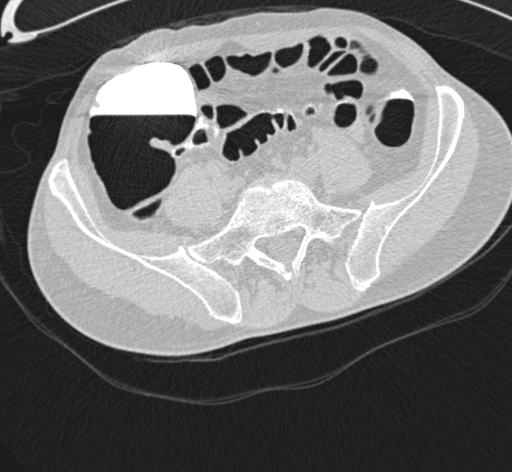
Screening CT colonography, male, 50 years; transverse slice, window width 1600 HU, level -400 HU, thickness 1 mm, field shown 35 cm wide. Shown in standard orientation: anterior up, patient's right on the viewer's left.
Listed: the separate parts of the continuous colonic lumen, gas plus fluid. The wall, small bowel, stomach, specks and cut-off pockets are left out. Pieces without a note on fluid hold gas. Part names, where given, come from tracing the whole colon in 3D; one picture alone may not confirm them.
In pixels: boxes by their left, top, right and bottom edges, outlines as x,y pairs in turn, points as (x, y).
Patient prone (face down): fluid settles along the anterior wall.
The slice lies about 4 cm below the iliac crests. The open lumen of the colon shows in 3 places.
Cecum near the ascending colon, on the patient's right, at (l=88, t=64, r=194, b=208): 4.9 cm wide, fluid fills about 40%, tagged bright, near 1740 HU, up to 37 mm deep, fluid at (l=91, t=64, r=194, b=117). Ascending colon, on the patient's right, at (l=135, t=202, r=158, b=216): 0.6 cm wide. Sigmoid colon near the descending colon, on the patient's left, at (l=376, t=91, r=413, b=146): 2.1 cm wide, about 10% fluid, tagged bright, near 790 HU, up to 7 mm deep, fluid at (l=388, t=91, r=411, b=100).
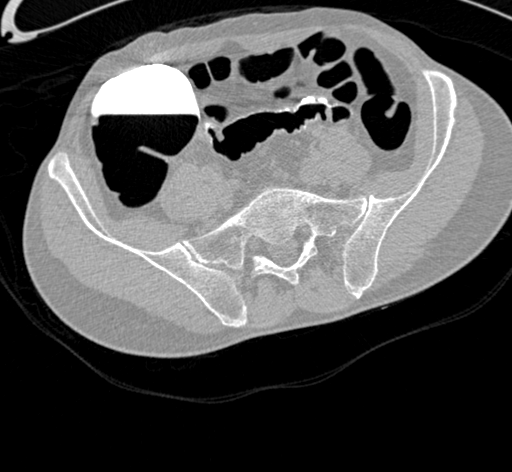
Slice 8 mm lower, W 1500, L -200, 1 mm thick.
The open lumen of the colon shows in 2 places.
Cecum near the ascending colon, on the patient's right, at (l=93, t=68, r=197, b=206): 5.3 cm wide, fluid fills about 40%, contrast-tagged, about 1560 HU, up to 34 mm deep, fluid at (l=97, t=68, r=197, b=117). Sigmoid colon near the descending colon, on the patient's left, at outline (361,48,370,51,379,62,392,88,392,103,384,111,384,116,392,118,402,102,409,110,409,123,404,137,398,146,391,149,376,144,362,119,363,104,375,94,368,92,354,59,357,50): 2.0 cm wide.
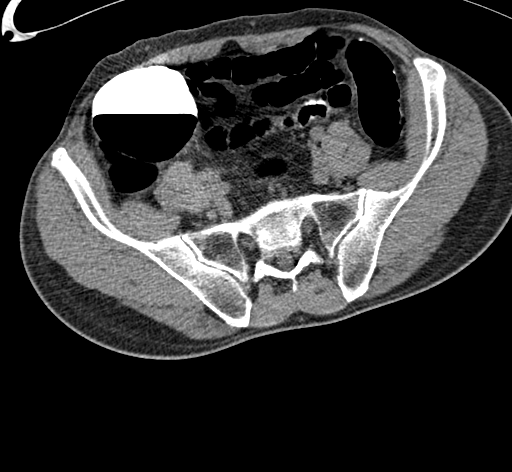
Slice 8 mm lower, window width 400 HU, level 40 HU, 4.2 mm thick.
The open lumen of the colon shows in 3 places.
Cecum, on the patient's right, at (l=94, t=71, r=195, b=160): 5.9 cm wide, about 55% fluid, tagged (1370 HU), up to 31 mm deep, fluid at (l=94, t=71, r=195, b=116). Cecum near the ascending colon, on the patient's right, at (l=112, t=161, r=154, b=190): 1.9 cm wide. Sigmoid colon, on the patient's left, at (l=348, t=43, r=398, b=144): 2.6 cm wide.